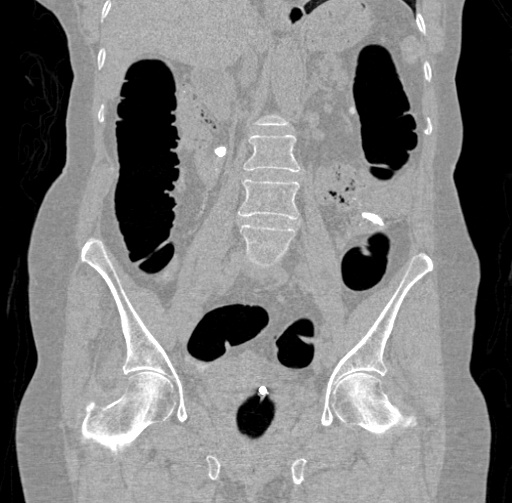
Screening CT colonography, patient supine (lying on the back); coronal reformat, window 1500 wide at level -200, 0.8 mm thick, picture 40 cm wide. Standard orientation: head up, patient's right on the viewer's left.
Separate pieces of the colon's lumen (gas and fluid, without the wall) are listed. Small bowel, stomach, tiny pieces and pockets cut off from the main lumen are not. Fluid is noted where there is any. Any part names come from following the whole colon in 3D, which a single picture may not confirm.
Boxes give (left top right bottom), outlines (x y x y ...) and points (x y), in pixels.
The open lumen of the colon shows in 6 places.
1. Loop of colon, on the patient's right: (115 59 179 273); 4.4 cm wide.
2. Loop of colon, on the patient's right: outline (235 304 261 307 266 312 267 323 243 342 231 345 225 339 224 351 212 360 205 361 193 356 188 349 188 342 206 313); 3.0 cm wide.
3. Rectum, near the midline: (237 394 273 436); 2.5 cm wide; gas-filled; some tagged residue lies along the wall.
4. Loop of colon, on the patient's left: (276 320 313 367); 2.2 cm wide.
5. Loop of colon, on the patient's left: (342 234 388 290); 2.7 cm wide.
6. Loop of colon, on the patient's left: (353 45 416 178); 3.9 cm wide.